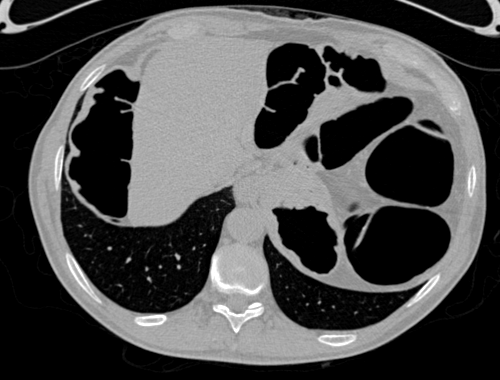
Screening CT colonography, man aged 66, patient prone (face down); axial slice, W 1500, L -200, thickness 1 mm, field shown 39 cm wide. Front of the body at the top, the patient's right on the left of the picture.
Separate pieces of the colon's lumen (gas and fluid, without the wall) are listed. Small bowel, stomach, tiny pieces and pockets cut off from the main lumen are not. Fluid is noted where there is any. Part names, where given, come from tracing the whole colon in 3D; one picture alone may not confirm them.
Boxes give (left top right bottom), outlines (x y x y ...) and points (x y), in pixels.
Level: about 19 cm above the iliac crests. The open lumen of the colon shows in 4 places.
| Part | Side | Place | Width |
| --- | --- | --- | --- |
| colonic loop | on the patient's right | outline (116 70 131 82 138 82 133 101 113 97 130 106 120 109 121 114 132 113 130 158 119 159 129 165 123 216 103 213 80 192 81 185 69 174 72 159 81 154 72 133 97 102 94 96 105 91 95 85) | 4.1 cm |
| colonic loop | on the patient's left | (344 206 449 284) | 5.5 cm |
| colonic loop | on the patient's left | (366 126 452 206) | 5.6 cm |
| colonic loop | on the patient's left | (420 121 440 130) | 0.5 cm |